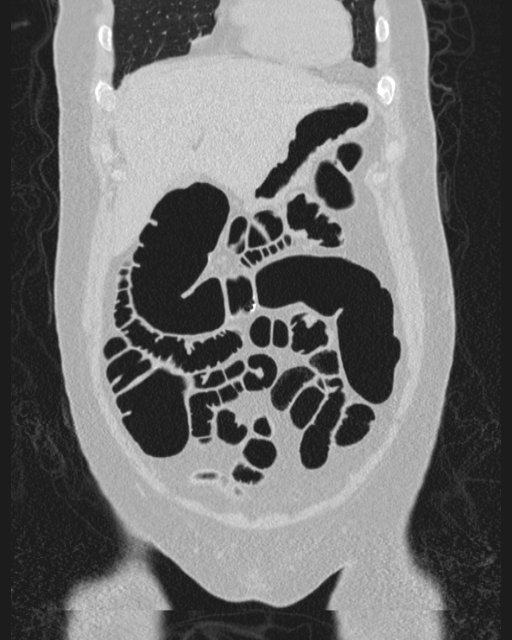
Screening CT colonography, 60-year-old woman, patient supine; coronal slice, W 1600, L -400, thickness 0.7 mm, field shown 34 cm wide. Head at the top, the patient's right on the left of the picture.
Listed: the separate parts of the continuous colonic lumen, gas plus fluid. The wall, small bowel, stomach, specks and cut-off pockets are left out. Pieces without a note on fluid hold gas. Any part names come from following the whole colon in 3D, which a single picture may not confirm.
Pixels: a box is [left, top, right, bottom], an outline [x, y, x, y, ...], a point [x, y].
8 separate pieces of colon lumen.
Cecum, on the patient's right, at [104, 337, 125, 358]: 0.9 cm wide. Cecum, on the patient's right, at outline [130, 350, 135, 350, 141, 355, 137, 361, 138, 362, 148, 360, 150, 365, 145, 371, 136, 375, 126, 385, 115, 392, 113, 387, 122, 378, 123, 374, 118, 374, 110, 381, 107, 375, 107, 369, 113, 361]: 1.4 cm wide. Cecum, on the patient's right, at [117, 369, 187, 456]: 3.9 cm wide. Transverse colon running into the hepatic flexure, on the patient's right, at [131, 183, 228, 334]: 4.3 cm wide. Transverse colon, near the midline, at [227, 277, 253, 312]: 1.6 cm wide. Transverse colon, on the patient's left, at outline [300, 255, 340, 258, 360, 266, 371, 272, 380, 288, 388, 292, 392, 335, 399, 343, 399, 355, 393, 367, 391, 390, 381, 402, 370, 402, 349, 383, 339, 346, 337, 319, 342, 307, 325, 315, 300, 299, 278, 307, 259, 303, 256, 275, 273, 262]: 3.8 cm wide. Splenic flexure running into the transverse colon, on the patient's left, at [316, 163, 352, 208]: 2.0 cm wide. Splenic flexure, on the patient's left, at [338, 144, 360, 170]: 1.4 cm wide.